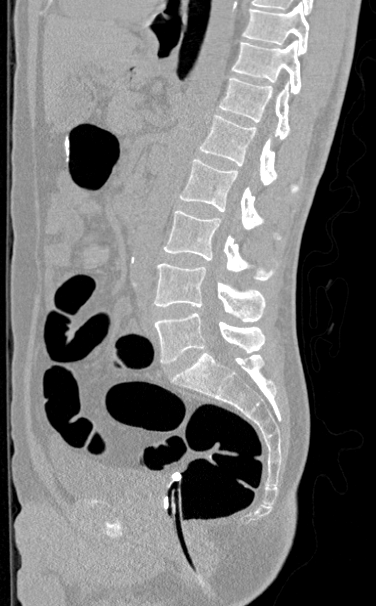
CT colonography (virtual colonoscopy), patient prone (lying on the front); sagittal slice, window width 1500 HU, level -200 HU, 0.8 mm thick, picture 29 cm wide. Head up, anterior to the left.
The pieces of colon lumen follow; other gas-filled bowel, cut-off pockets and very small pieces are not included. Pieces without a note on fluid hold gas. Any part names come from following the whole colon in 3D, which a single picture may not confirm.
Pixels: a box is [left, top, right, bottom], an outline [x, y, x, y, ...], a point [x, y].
The plane lies in the midline. The open lumen of the colon shows in 7 places.
1. Sigmoid colon: outline [55, 365, 69, 372, 77, 386, 78, 412, 67, 422, 71, 424, 83, 418, 91, 424, 91, 429, 81, 446, 74, 446, 66, 441, 47, 416, 45, 404, 49, 398, 44, 395, 44, 376, 46, 371]; 2.5 cm wide.
2. Transverse colon: [65, 124, 119, 189]; 4.0 cm wide; about 5% fluid, tagged bright, near 590 HU, up to 4 mm deep, fluid at [65, 137, 69, 163].
3. Sigmoid colon: [88, 434, 104, 453]; 1.1 cm wide.
4. Sigmoid colon: [106, 382, 184, 430]; 3.5 cm wide.
5. Sigmoid colon: outline [173, 436, 181, 438, 186, 448, 185, 451, 177, 460, 163, 464, 161, 469, 149, 468, 144, 462, 145, 449, 151, 446, 154, 449, 160, 445, 168, 446, 169, 445, 166, 440]; 1.6 cm wide.
6. Loop of colon: [175, 504, 191, 563]; 0.3 cm wide.
7. Rectum near the sigmoid colon: [181, 404, 261, 518]; 4.1 cm wide; gas-filled; some tagged residue lies along the wall.